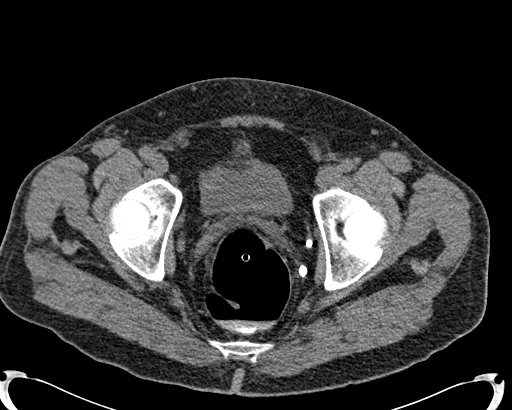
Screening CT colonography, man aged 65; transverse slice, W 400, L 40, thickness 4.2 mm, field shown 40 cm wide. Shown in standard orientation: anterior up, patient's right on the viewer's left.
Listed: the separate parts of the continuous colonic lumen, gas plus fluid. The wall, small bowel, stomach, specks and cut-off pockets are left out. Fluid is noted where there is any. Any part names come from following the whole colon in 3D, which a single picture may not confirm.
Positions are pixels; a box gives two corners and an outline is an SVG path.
Position: supine (lying on the back), as the fluid layers on the posterior side.
Level: about 14 cm below the iliac crests. Colon lumen: one piece.
1. Rectum near the sigmoid colon, near the midline: x1=209 y1=233 x2=288 y2=336; 4.4 cm wide; 15% of it is fluid, about 100 HU, up to 16 mm deep, fluid at x1=214 y1=316 x2=276 y2=336.